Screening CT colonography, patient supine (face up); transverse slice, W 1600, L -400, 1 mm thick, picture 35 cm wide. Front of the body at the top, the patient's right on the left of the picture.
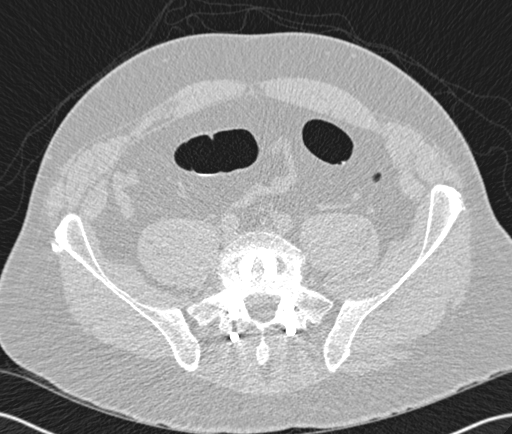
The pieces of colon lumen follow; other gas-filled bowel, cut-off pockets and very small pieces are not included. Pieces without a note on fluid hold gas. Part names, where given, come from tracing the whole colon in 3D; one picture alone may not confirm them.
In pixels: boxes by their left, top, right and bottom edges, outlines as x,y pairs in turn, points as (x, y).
Level: about 4 cm below the top of the iliac crests. 2 separate pieces of colon lumen.
1. Sigmoid colon, on the patient's right: (l=175, t=130, r=257, b=172); 2.6 cm wide.
2. Sigmoid colon, on the patient's left: (l=303, t=120, r=352, b=163); 2.4 cm wide.